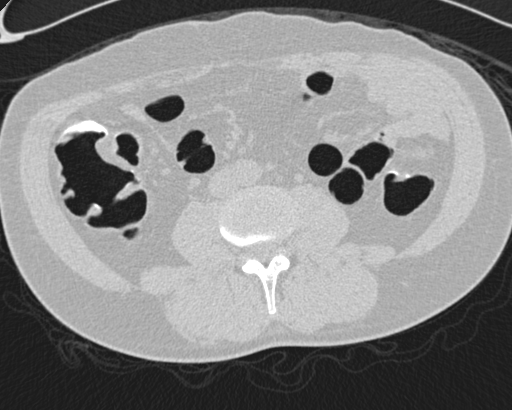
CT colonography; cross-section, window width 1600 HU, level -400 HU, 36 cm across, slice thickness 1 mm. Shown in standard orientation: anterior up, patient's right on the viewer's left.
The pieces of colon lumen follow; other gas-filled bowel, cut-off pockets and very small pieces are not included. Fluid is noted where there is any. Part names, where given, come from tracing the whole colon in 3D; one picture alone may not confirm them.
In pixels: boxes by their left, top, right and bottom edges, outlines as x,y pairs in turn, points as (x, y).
Position: prone (lying on the front), as the fluid layers on the front side.
Height: about 3 cm above the top of the iliac crests. 2 separate pieces of colon lumen.
1. Cecum near the ascending colon, on the patient's right: outline (84,121,95,122,106,131,93,144,100,159,132,174,133,179,117,191,112,202,125,200,139,191,144,193,144,212,137,220,117,227,95,226,89,221,102,213,101,205,92,202,83,214,76,214,67,206,65,201,73,198,75,191,69,187,62,192,67,180,56,147,67,143,58,140,66,128); 3.0 cm wide; 10% of it is fluid, contrast-tagged, about 680 HU, fluid at (l=58, t=121, r=106, b=142).
2. Descending colon, on the patient's left: (l=384, t=174, r=432, b=214); 2.2 cm wide; gas-filled; some tagged residue lies along the wall.